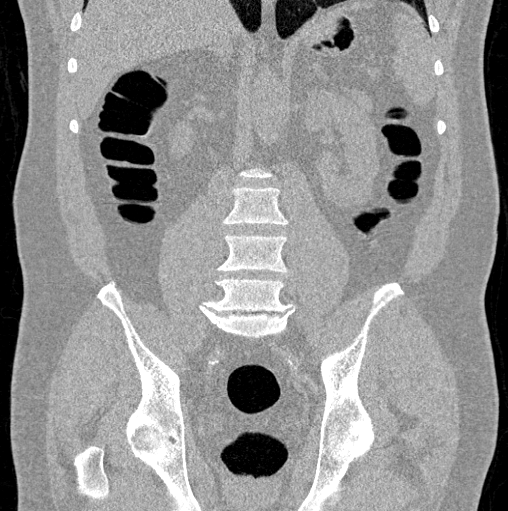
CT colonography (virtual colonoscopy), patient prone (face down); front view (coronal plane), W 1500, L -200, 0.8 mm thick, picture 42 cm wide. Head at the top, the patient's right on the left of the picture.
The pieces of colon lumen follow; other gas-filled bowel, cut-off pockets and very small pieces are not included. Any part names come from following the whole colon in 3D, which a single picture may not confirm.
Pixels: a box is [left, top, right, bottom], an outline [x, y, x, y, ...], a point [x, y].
The open lumen of the colon shows in 9 places.
| Part | Side | Place | Width | Content |
| --- | --- | --- | --- | --- |
| right colic (hepatic) flexure running into the ascending colon | on the patient's right | [99, 71, 166, 134] | 2.9 cm | filled with gas |
| ascending colon near the right colic (hepatic) flexure | on the patient's right | [101, 137, 153, 163] | 1.7 cm | no fluid |
| ascending colon | on the patient's right | [107, 166, 156, 200] | 2.5 cm | filled with gas |
| ascending colon | on the patient's right | [118, 204, 153, 222] | 1.4 cm | no fluid |
| rectum | near the midline | [221, 433, 287, 477] | 3.2 cm | gas only |
| rectosigmoid region | near the midline | [227, 365, 279, 412] | 3.8 cm | gas-filled, no fluid |
| descending colon | on the patient's left | outline [365, 213, 388, 213, 386, 213, 385, 216, 379, 216, 378, 221, 374, 225, 371, 226, 367, 231, 363, 231, 356, 225, 355, 219, 361, 214] | 1.3 cm | gas-filled, no fluid |
| descending colon | on the patient's left | [382, 125, 420, 155] | 2.3 cm | gas-filled, no fluid |
| descending colon | on the patient's left | [388, 161, 420, 199] | 1.8 cm | gas-filled, no fluid |